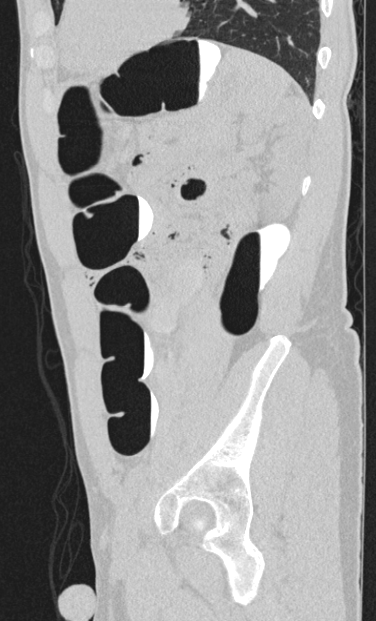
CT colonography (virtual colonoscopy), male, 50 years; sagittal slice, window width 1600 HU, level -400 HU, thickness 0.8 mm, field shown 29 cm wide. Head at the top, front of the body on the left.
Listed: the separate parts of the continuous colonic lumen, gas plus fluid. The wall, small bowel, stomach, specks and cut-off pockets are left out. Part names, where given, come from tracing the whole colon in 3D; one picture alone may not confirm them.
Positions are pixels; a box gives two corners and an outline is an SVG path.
Position: supine (face up), as the fluid layers on the back side.
The plane lies 7 cm left of the midline. 7 separate pieces of colon lumen.
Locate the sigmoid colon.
x1=95 y1=266 x2=148 y2=311, 2.8 cm wide, gas-filled, no fluid; x1=100 y1=311 x2=157 y2=454, 3.0 cm wide, about 10% fluid, contrast-tagged, about 890 HU, up to 10 mm deep, fluid at x1=140 y1=335 x2=152 y2=377 and x1=149 y1=393 x2=157 y2=435.
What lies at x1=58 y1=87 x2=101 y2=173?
Transverse colon, 3.0 cm wide, gas only.
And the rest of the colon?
Transverse colon, x1=69 y1=174 x2=119 y2=206, 2.1 cm wide, gas-filled, no fluid.
Transverse colon, x1=73 y1=195 x2=152 y2=268, 3.9 cm wide, fluid fills about 10%, tagged (890 HU), up to 13 mm deep, fluid at x1=136 y1=198 x2=152 y2=241.
Transverse colon near the left colic (splenic) flexure, x1=101 y1=41 x2=198 y2=116, 4.4 cm wide, gas, with bright residue at its wall.
Descending colon, outline M260 230H287L290 241L277 258L269 280L257 290V312L252 326L237 334L223 324L221 298L240 242L249 233Z, 3.2 cm wide, 30% of it is fluid, tagged (770 HU), up to 25 mm deep, fluid at x1=258 y1=230 x2=290 y2=289.